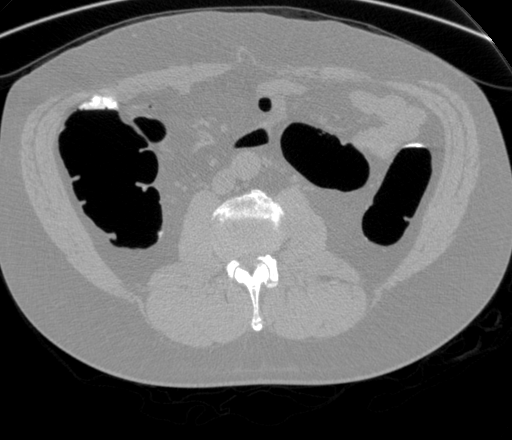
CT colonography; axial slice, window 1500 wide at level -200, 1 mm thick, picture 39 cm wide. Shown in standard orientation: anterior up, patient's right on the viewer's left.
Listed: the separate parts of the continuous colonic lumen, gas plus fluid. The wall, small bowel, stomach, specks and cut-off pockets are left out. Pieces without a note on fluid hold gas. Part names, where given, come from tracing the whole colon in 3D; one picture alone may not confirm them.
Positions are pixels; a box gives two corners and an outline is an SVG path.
The fluid lies against the anterior wall of the bowel, so the patient is prone.
Height: about 5 cm above the iliac crests. 4 separate pieces of colon lumen.
1. Colonic loop, on the patient's right: outline M94 96L114 99V112L119 120L146 143L137 151H150L156 159L153 180L134 182L142 192L151 187L158 195L161 221L155 241L145 247L111 241L117 239V234L97 225L85 212L83 206L87 201L78 198L73 185L81 176H71L61 155L59 138L66 122L79 105Z; 5.2 cm wide; 5% of it is fluid, tagged bright, near 500 HU, up to 12 mm deep, fluid at x1=77 y1=96 x2=116 y2=111.
2. Colonic loop, on the patient's right: outline M138 118L155 120L160 123L164 131L162 137L155 141L150 140L135 122V119Z; 1.4 cm wide.
3. Colonic loop, on the patient's left: x1=281 y1=124 x2=368 y2=190; 3.5 cm wide.
4. Colonic loop, on the patient's left: outline M412 148L428 151L429 177L412 215L402 216L407 224L400 236L388 244L378 243L365 234L363 218L374 204V198L397 155L403 149Z; 3.1 cm wide; gas-filled; some tagged residue lies along the wall.